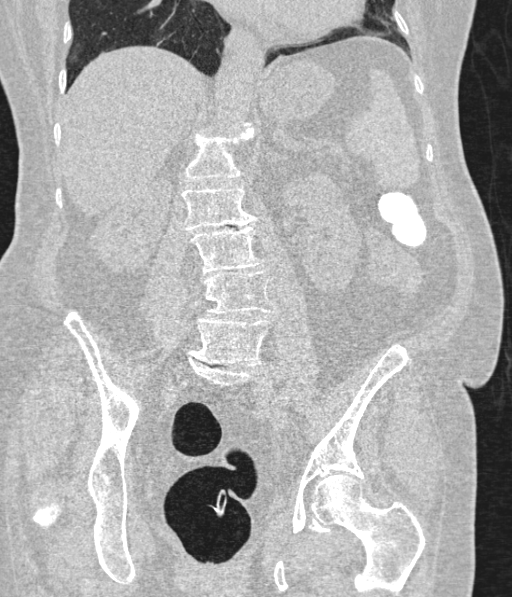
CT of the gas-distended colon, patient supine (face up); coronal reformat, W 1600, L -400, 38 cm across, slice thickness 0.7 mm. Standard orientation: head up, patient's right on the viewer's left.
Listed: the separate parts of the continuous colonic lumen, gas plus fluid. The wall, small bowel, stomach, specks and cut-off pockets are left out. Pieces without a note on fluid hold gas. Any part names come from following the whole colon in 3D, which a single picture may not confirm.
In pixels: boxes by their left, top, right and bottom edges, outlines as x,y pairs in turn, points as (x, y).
The open lumen of the colon shows in 3 places.
1. Loop of colon: outline (233,452,250,458,256,476,246,498,229,487,226,489,227,495,249,517,248,536,229,558,218,563,209,559,202,562,186,551,167,522,165,500,179,478,191,471,204,467,235,471,236,466,227,459) (less an island that is not lumen, at outline (220,488,224,488,226,490,228,502,226,504,225,514,220,518,215,514,211,508,206,505,207,503,211,503,214,505,215,504,217,492)); 3.5 cm wide; gas, with bright residue at its wall.
2. Loop of colon: (l=173, t=403, r=220, b=455); 3.2 cm wide.
3. Loop of colon, on the patient's left: (l=378, t=193, r=425, b=246); 2.3 cm wide; filled with fluid, tagged bright, near 1120 HU.